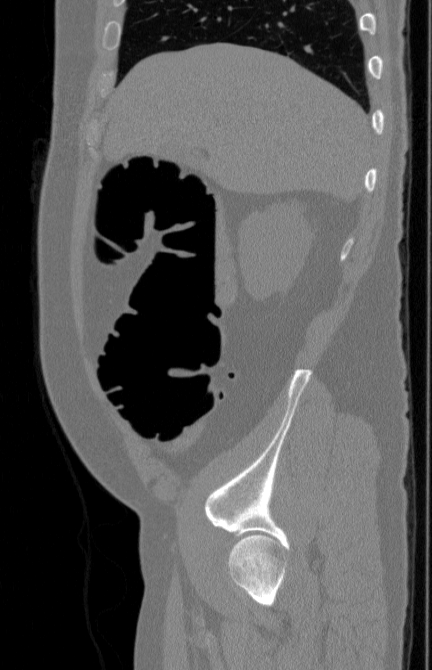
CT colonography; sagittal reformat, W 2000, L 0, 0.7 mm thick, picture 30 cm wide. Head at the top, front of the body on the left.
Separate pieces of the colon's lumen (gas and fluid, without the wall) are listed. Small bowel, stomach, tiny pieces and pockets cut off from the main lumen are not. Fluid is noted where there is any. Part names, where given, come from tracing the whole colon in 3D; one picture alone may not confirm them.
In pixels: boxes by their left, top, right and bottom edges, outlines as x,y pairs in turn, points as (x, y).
Position: supine (lying on the back), as the fluid layers on the posterior side.
The plane lies 9 cm right of the midline. Colon lumen: 2 pieces.
1. Stretch from the hepatic flexure to the cecum: (l=96, t=157, r=237, b=440); 5.3 cm wide; fluid fills about 10%, untagged (40 HU), up to 17 mm deep, fluid at (l=214, t=197, r=237, b=308) and (l=219, t=329, r=225, b=347).
2. Transverse colon near the hepatic flexure: outline (96,239,101,240,102,242,111,247,113,250,120,253,122,257,112,259,111,262,105,262,99,259,96,250); 1.1 cm wide.